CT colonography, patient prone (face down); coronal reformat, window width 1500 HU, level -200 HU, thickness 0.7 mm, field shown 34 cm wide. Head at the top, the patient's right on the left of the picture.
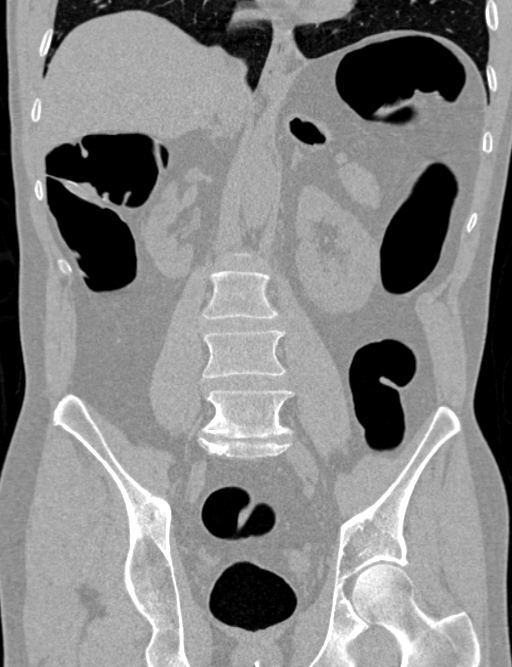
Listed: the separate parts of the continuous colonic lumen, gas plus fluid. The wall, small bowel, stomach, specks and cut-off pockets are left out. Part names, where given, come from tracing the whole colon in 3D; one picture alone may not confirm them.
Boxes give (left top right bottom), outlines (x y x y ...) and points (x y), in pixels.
The open lumen of the colon shows in 8 places.
Right colic (hepatic) flexure, on the patient's right, at (46 134 157 206): 3.8 cm wide, gas-filled, no fluid. Ascending colon near the right colic (hepatic) flexure, on the patient's right, at outline (47 177 85 202 113 211 124 222 133 239 135 255 131 281 101 291 87 285 85 278 89 276 78 263 81 255 66 242 48 203): 3.6 cm wide, filled with gas. Rectum near the sigmoid colon, near the midline, at (202 487 273 537): 2.3 cm wide, no fluid. Rectum, near the midline, at (210 563 295 630): 4.1 cm wide, no fluid. Splenic flexure, on the patient's left, at (336 36 464 119): 4.0 cm wide, no fluid. Descending colon near the sigmoid colon, on the patient's left, at (350 340 414 449): 2.9 cm wide, gas only. Descending colon, on the patient's left, at outline (433 164 444 165 456 185 438 258 417 285 405 292 390 292 381 274 385 233 420 177): 3.8 cm wide, gas only. Descending colon, on the patient's left, at (384 108 411 122): 0.7 cm wide, no fluid.